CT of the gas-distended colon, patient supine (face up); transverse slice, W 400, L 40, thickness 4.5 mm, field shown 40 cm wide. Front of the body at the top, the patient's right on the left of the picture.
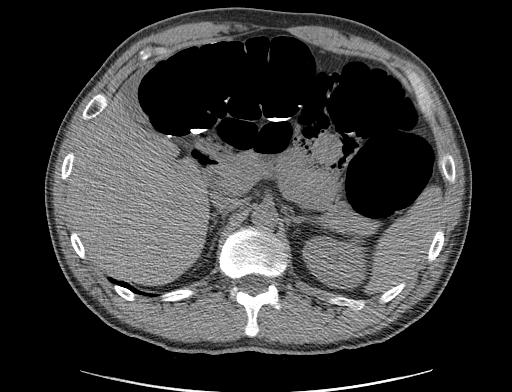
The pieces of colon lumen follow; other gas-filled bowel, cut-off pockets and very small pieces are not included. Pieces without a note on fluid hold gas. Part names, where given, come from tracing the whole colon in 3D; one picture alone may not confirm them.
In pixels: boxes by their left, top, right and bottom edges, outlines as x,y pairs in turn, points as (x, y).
The slice lies about 13 cm above the iliac crests. The open lumen of the colon shows in 3 places.
Transverse colon running into the hepatic flexure, across the midline, at (l=140, t=38, r=313, b=133): 4.9 cm wide, gas-filled; some tagged residue lies along the wall. Transverse colon near the left colic (splenic) flexure, on the patient's left, at (l=331, t=65, r=415, b=133): 3.8 cm wide. Descending colon, on the patient's left, at (l=347, t=132, r=431, b=216): 4.9 cm wide.